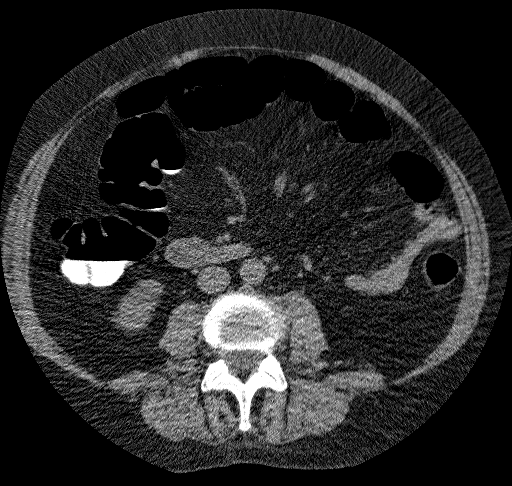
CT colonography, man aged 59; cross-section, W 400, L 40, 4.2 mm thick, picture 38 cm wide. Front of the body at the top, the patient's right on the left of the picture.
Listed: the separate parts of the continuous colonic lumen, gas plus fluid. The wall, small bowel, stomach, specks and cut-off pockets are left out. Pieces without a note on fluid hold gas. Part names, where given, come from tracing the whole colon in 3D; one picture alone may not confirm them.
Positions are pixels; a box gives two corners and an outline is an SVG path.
Patient supine: fluid settles along the posterior wall.
Height: about 2 cm above the top of the iliac crests. The open lumen of the colon shows in 5 places.
Colonic loop, on the patient's right, at x1=53 y1=222 x2=68 y2=235: 0.7 cm wide. Colonic loop, on the patient's right, at outline M109 218L149 238L154 242L153 247L143 256L126 263L117 278L108 285L73 282L67 276V259L73 249L64 239L77 225L79 231L75 247L85 246L91 235L86 230L85 222L93 220L98 226L99 237L105 240L110 232L105 228L104 220Z: 3.4 cm wide, 40% of it is fluid, tagged bright, near 410 HU, up to 22 mm deep, fluid at x1=67 y1=257 x2=133 y2=285. Colonic loop, on the patient's right, at x1=99 y1=114 x2=181 y2=207: 3.4 cm wide, a little fluid, contrast-tagged, about 420 HU, up to 5 mm deep, fluid at x1=163 y1=167 x2=179 y2=173. Colonic loop, on the patient's right, at outline M135 212L160 214L164 216L166 219V230L164 233L159 235L142 224L131 220L129 214Z: 1.4 cm wide. Colonic loop, on the patient's left, at x1=428 y1=256 x2=455 y2=281: 1.7 cm wide.